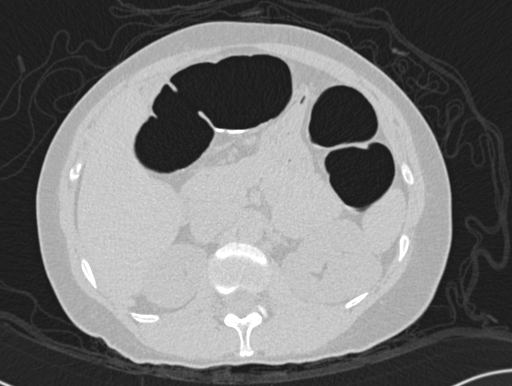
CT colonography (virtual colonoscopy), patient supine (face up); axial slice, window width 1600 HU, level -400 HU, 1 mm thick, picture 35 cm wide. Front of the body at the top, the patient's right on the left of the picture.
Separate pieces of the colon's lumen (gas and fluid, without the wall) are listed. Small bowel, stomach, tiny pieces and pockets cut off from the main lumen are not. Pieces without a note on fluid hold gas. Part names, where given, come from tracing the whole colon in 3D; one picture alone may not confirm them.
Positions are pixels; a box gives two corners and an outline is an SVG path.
The slice lies about 10 cm above the iliac crests. The open lumen of the colon shows in 3 places.
1. Transverse colon running into the right colic (hepatic) flexure, near the midline: outline M254 55L278 58L288 68L291 92L277 115L247 131L229 133L217 131L199 109L198 116L213 134L198 157L167 172L150 168L139 159L135 150L137 135L150 117H158L153 105L163 87L178 91L171 81L175 74L196 64H216L229 57Z; 4.9 cm wide; under 5% fluid, tagged bright, near 540 HU, up to 5 mm deep, fluid at x1=216 y1=127 x2=246 y2=133.
2. Splenic flexure, on the patient's left: x1=309 y1=86 x2=376 y2=146; 3.7 cm wide.
3. Descending colon near the splenic flexure, on the patient's left: x1=325 y1=143 x2=393 y2=207; 3.7 cm wide.